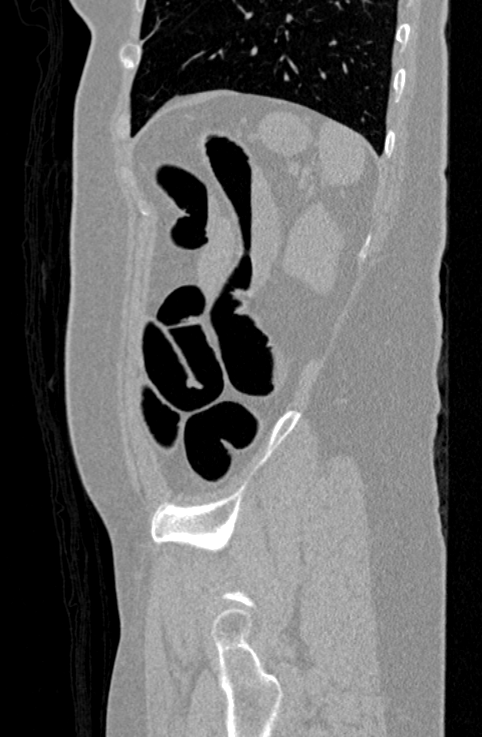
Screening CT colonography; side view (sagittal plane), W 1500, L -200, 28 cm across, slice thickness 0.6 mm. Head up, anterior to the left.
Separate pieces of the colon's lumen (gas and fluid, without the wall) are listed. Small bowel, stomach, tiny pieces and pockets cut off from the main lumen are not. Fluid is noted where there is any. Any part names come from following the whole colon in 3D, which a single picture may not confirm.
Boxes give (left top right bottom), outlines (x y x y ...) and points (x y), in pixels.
Patient supine (face up): fluid settles along the back wall.
The plane lies 8 cm left of the midline. Colon lumen: 4 pieces.
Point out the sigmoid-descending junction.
(185 401 256 479), 2.1 cm wide.
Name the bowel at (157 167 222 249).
Transverse colon, 1.9 cm wide, about 20% fluid, untagged (20 HU), up to 11 mm deep, fluid at (205 190 222 236).
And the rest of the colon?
Descending colon near the splenic flexure, outline (211 138 225 138 240 147 244 155 254 162 269 188 274 214 273 234 257 241 253 241 250 234 248 250 244 245 240 217 211 166 206 146), 2.3 cm wide, 40% of it is fluid, not tagged, about 40 HU, up to 16 mm deep, fluid at (247 160 274 241).
Descending colon, outline (253 250 273 252 265 279 253 286 251 269 248 286 234 287 228 292 239 303 232 313 249 318 266 337 264 346 267 348 269 341 275 341 282 355 283 383 278 391 271 389 264 395 240 391 231 383 211 320 212 308 229 278 241 259 246 254 249 258), 3.3 cm wide, about 20% fluid, untagged (50 HU), up to 15 mm deep, fluid at (250 250 274 286) and (268 341 284 391).